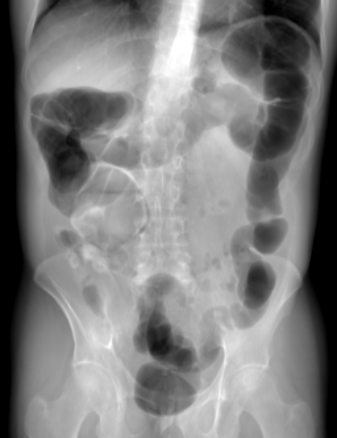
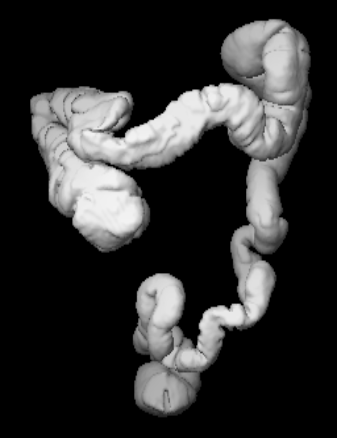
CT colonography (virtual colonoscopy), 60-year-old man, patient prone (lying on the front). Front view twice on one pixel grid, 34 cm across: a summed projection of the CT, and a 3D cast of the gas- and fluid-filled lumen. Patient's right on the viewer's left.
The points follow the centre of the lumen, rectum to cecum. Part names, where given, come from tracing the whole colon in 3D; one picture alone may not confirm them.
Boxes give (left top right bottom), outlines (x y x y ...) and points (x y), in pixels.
Rectum: (163 407) -> (173 381) -> (177 349) -> (165 337).
Upper rectum or lowest sigmoid colon: (165 337) -> (150 335) -> (151 308).
Sigmoid colon: (151 308) -> (168 286) -> (164 319) -> (159 349) -> (186 363) -> (211 349) -> (215 317) -> (249 317) -> (259 279) -> (261 273).
Sigmoid-descending junction: (261 273) -> (252 297) -> (246 263) -> (241 246).
Descending colon: (241 246) -> (269 241) -> (268 222) -> (263 189) -> (271 162) -> (285 129) -> (294 94) -> (261 72) -> (241 53).
Left colic (splenic) flexure: (241 53) -> (272 39) -> (286 52) -> (285 68).
Transverse colon: (285 68) -> (289 98) -> (277 135) -> (250 136) -> (234 110) -> (197 121) -> (164 138) -> (128 153) -> (92 141) -> (100 111) -> (89 112).
Right colic (hepatic) flexure: (89 112) -> (70 107) -> (54 126).
Ascending colon: (54 126) -> (59 151) -> (68 172) -> (78 184).
Cecum-ascending junction: (78 184) -> (114 198).
Cecum: (114 198) -> (112 231) -> (108 236).
Centerline length 169 cm. It holds 1,770 mL of gas and 160 mL of fluid. The lumen is widest in the descending colon (4.0 cm). The splenic flexure is 21 cm and the hepatic flexure 14 cm above the top of the iliac crests.